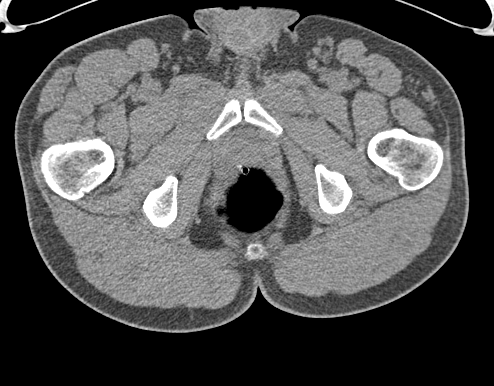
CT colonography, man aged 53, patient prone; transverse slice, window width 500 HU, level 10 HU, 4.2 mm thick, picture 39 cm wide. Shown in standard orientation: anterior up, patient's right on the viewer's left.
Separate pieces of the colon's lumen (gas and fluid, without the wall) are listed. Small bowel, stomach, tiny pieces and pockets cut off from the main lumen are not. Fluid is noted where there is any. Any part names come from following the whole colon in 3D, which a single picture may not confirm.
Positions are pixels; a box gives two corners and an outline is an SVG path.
Level: about 19 cm below the iliac crests. One piece of colon lumen.
Rectum, near the midline, at outline M250 174L252 178H257L263 185H266L269 191H273L279 196V203L269 218L252 228L234 221L236 216L230 209L236 202L231 201L234 195L238 194L234 192L235 188L241 185L242 181Z: 3.0 cm wide.